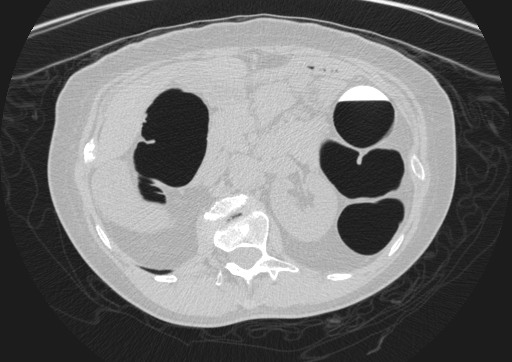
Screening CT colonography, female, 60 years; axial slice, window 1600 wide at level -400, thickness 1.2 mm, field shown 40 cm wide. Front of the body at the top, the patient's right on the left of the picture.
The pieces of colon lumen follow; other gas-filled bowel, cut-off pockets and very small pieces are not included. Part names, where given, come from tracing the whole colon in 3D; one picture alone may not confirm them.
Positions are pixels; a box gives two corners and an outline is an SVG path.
Position: prone, as the fluid layers on the front side.
The slice lies about 11 cm above the top of the iliac crests. Colon lumen: 4 pieces.
1. Transverse colon running into the right colic (hepatic) flexure, on the patient's right: x1=134 y1=89 x2=207 y2=202; 4.6 cm wide; no fluid.
2. Transverse colon near the splenic flexure, on the patient's left: x1=320 y1=142 x2=403 y2=197; 3.2 cm wide; filled with gas.
3. Transverse colon, on the patient's left: x1=334 y1=86 x2=393 y2=147; 4.4 cm wide; about 20% fluid, contrast-tagged, about 890 HU, up to 13 mm deep, fluid at x1=339 y1=86 x2=388 y2=102.
4. Descending colon, on the patient's left: x1=338 y1=199 x2=403 y2=254; 3.9 cm wide; gas-filled, no fluid.